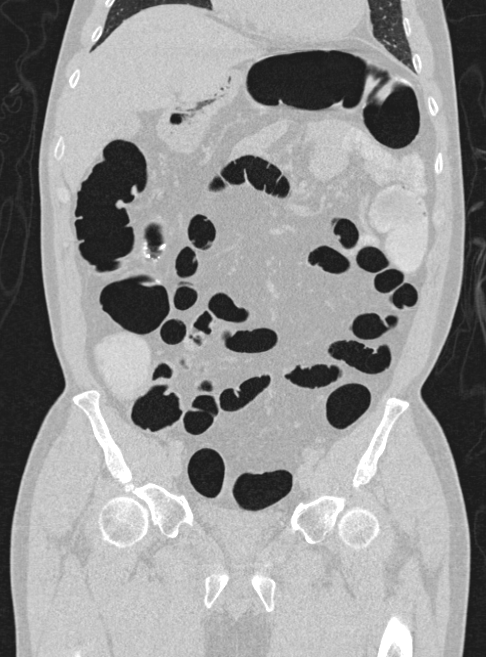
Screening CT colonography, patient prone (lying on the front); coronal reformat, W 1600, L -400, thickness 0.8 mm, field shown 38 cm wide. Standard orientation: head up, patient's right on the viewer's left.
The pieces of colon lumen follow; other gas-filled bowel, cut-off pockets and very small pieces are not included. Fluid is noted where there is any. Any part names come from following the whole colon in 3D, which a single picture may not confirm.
In pixels: boxes by their left, top, right and bottom edges, outlines as x,y pairs in turn, points as (x, y).
Colon lumen: 10 pieces.
1. Colon, on the patient's right: outline (115,140,130,142,138,149,145,163,145,183,141,190,136,183,130,187,131,201,118,199,114,203,126,213,128,222,124,226,132,229,130,250,113,260,117,262,113,269,99,270,81,253,79,247,85,239,78,238,75,222,83,216,76,216,75,212,82,183,96,165,105,161,104,148); 3.4 cm wide.
2. Colon, on the patient's right: (l=97, t=344, r=149, b=390); 3.1 cm wide; filled with fluid, near 130 HU.
3. Colon, on the patient's right: (l=100, t=276, r=168, b=333); 3.6 cm wide.
4. Colon, on the patient's right: (l=146, t=226, r=160, b=251); 1.1 cm wide; gas-filled; some tagged residue lies along the wall.
5. Colon, on the patient's right: (l=188, t=448, r=223, b=496); 2.8 cm wide.
6. Colon, near the midline: (l=233, t=471, r=291, b=510); 2.8 cm wide.
7. Colon, on the patient's left: (l=247, t=50, r=369, b=108); 4.5 cm wide.
8. Colon, on the patient's left: (l=327, t=384, r=369, b=428); 2.8 cm wide.
9. Colon, on the patient's left: (l=364, t=87, r=418, b=147); 3.6 cm wide.
10. Colon, on the patient's left: (l=368, t=186, r=428, b=268); 3.5 cm wide; fluid-filled, almost no gas, about 120 HU.